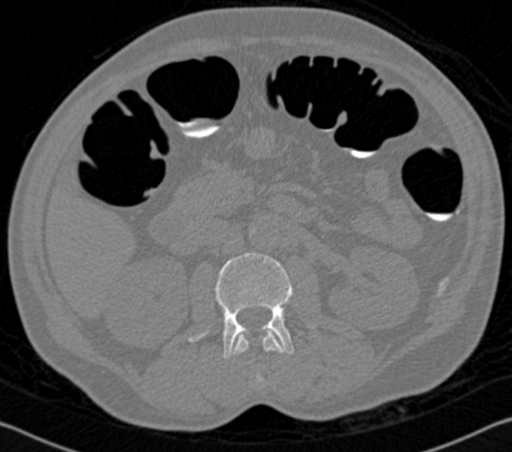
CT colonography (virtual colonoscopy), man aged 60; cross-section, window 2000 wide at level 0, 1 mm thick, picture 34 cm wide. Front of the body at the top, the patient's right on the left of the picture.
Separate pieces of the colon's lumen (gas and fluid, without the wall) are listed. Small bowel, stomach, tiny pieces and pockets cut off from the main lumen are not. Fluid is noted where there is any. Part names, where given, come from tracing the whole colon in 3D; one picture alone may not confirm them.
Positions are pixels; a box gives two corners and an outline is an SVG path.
Position: supine (lying on the back), as the fluid layers on the posterior side.
The slice lies about 8 cm above the top of the iliac crests. Colon lumen: 4 pieces.
Ascending colon near the hepatic flexure, on the patient's right, at x1=79 y1=90 x2=167 y2=205: 3.9 cm wide. Transverse colon near the hepatic flexure, on the patient's right, at x1=147 y1=57 x2=238 y2=137: 4.3 cm wide, about 10% fluid, tagged (540 HU), up to 14 mm deep, fluid at x1=177 y1=117 x2=220 y2=137. Transverse colon, on the patient's left, at outline M302 56L308 58L309 67L313 66L314 58L328 57L333 68L343 58L359 66L358 75L366 68L372 70L375 76L370 84L374 86L380 81L375 94L380 97L386 91H403L413 101L415 123L407 131L386 137L369 156L351 154L335 139L338 128L348 120L346 110L338 113L331 127H318L310 120L311 101L307 102L303 116L291 114L278 93L277 105L270 102L269 76L273 82L282 64L290 65Z: 3.1 cm wide, under 5% fluid, tagged bright, near 940 HU, up to 7 mm deep, fluid at x1=343 y1=147 x2=374 y2=157. Descending colon, on the patient's left, at x1=402 y1=149 x2=461 y2=212: 3.5 cm wide, gas, with bright residue at its wall.